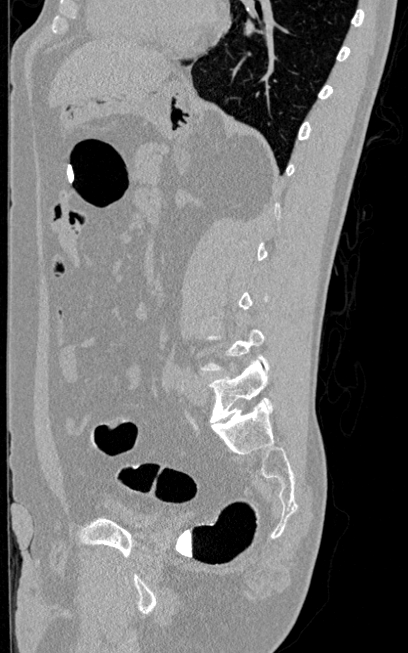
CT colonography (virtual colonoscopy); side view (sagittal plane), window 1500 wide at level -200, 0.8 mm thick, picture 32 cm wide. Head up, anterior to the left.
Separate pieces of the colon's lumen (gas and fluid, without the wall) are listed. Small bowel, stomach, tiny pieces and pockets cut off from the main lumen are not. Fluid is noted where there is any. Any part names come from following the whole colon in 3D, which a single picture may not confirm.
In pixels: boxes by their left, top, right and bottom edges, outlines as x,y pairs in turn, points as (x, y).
Position: prone (lying on the front), as the fluid layers on the anterior side.
The plane lies 3 cm left of the midline. The open lumen of the colon shows in 5 places.
1. Transverse colon: (l=67, t=139, r=127, b=206); 4.3 cm wide; about 5% fluid, contrast-tagged, about 2100 HU, up to 6 mm deep, fluid at (l=67, t=164, r=74, b=184).
2. Sigmoid colon: (l=91, t=423, r=136, b=454); 1.9 cm wide; fluid fills about 5%, tagged bright, near 340 HU, up to 5 mm deep, fluid at (l=91, t=432, r=96, b=444).
3. Sigmoid colon: (l=119, t=464, r=158, b=491); 1.7 cm wide.
4. Sigmoid colon: (l=156, t=469, r=196, b=502); 2.4 cm wide.
5. Rectum: outline (235,503,247,505,255,518,254,531,247,547,228,561,220,563,204,562,183,555,175,549,177,538,184,531,200,526,213,526,222,512); 3.0 cm wide; fluid fills about 15%, tagged bright, near 1640 HU, up to 16 mm deep, fluid at (l=175, t=529, r=195, b=557).